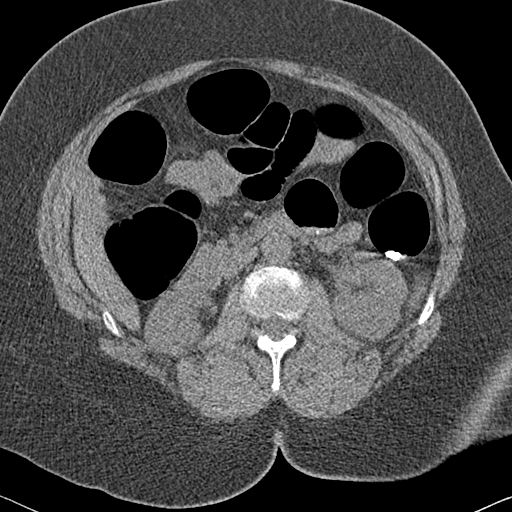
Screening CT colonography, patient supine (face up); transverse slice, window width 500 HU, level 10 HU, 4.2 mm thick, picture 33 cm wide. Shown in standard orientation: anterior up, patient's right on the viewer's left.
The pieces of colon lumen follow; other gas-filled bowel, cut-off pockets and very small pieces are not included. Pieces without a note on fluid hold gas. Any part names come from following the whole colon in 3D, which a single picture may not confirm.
Pixels: a box is [left, top, right, bottom], an outline [x, y, x, y, ...], a point [x, y].
Level: about 7 cm above the iliac crests. The open lumen of the colon shows in 8 places.
1. Loop of colon, on the patient's right: [90, 113, 165, 183]; 4.1 cm wide.
2. Loop of colon, on the patient's right: [106, 209, 195, 296]; 4.1 cm wide.
3. Loop of colon, on the patient's right: outline [181, 191, 192, 195, 197, 201, 197, 212, 193, 216, 186, 211, 167, 202, 170, 196]; 1.2 cm wide.
4. Loop of colon, on the patient's right: [188, 70, 268, 133]; 3.8 cm wide.
5. Loop of colon, near the midline: [285, 180, 336, 230]; 2.8 cm wide; almost all gas.
6. Loop of colon, on the patient's left: [322, 109, 354, 133]; 1.5 cm wide.
7. Loop of colon, on the patient's left: [342, 143, 403, 206]; 3.2 cm wide.
8. Loop of colon, on the patient's left: [369, 193, 428, 259]; 3.4 cm wide; 5% of it is fluid, contrast-tagged, about 2080 HU, up to 8 mm deep, fluid at [385, 248, 401, 259].